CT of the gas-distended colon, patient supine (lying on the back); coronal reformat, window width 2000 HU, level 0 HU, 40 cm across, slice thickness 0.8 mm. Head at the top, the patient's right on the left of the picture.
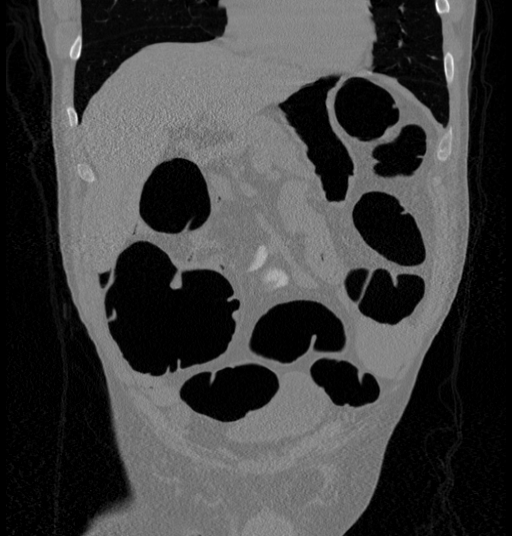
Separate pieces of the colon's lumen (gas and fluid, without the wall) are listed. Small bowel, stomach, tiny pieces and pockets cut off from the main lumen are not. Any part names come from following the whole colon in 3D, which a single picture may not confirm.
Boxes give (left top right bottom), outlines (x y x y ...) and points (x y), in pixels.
The open lumen of the colon shows in 10 places.
1. Cecum, on the patient's right: (105 242 238 374); 6.2 cm wide; gas-filled, no fluid.
2. Transverse colon near the right colic (hepatic) flexure, on the patient's right: (140 158 209 233); 4.7 cm wide; gas-filled, no fluid.
3. Sigmoid colon, near the midline: (180 365 277 420); 3.6 cm wide; filled with gas.
4. Sigmoid colon, on the patient's left: (251 300 344 362); 4.1 cm wide; gas only.
5. Sigmoid colon, on the patient's left: (311 359 378 406); 2.7 cm wide; gas only.
6. Left colic (splenic) flexure, on the patient's left: (335 78 398 140); 4.2 cm wide; gas-filled, no fluid.
7. Transverse colon, on the patient's left: (346 269 366 299); 1.4 cm wide; gas only.
8. Transverse colon, on the patient's left: (353 192 424 264); 3.6 cm wide; no fluid.
9. Transverse colon, on the patient's left: (359 270 423 323); 3.0 cm wide; filled with gas.
10. Descending colon, on the patient's left: (373 125 425 175); 2.5 cm wide; filled with gas.